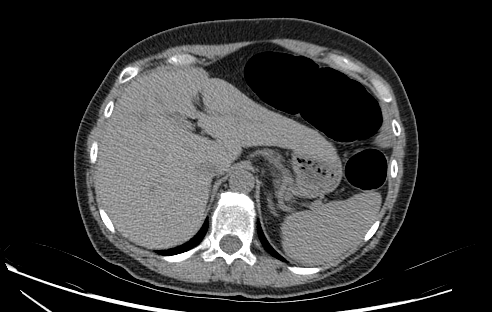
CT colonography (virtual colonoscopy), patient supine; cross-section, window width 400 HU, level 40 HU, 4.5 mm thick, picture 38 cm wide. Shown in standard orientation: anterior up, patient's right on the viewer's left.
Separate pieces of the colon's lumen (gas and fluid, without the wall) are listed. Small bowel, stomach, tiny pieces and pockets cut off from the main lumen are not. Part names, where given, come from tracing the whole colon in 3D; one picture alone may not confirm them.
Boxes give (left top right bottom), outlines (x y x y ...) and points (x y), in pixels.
Height: about 16 cm above the top of the iliac crests. Colon lumen: 2 pieces.
| Part | Side | Place | Width | Content |
| --- | --- | --- | --- | --- |
| transverse colon near the splenic flexure | on the patient's left | outline (264 53 301 57 316 65 318 72 328 68 358 83 377 104 380 120 375 130 365 137 358 134 351 140 335 139 300 110 289 112 264 100 245 75 250 60) | 4.6 cm | gas-filled, no fluid |
| descending colon near the splenic flexure | on the patient's left | (346 150 385 188) | 2.7 cm | gas-filled, no fluid |